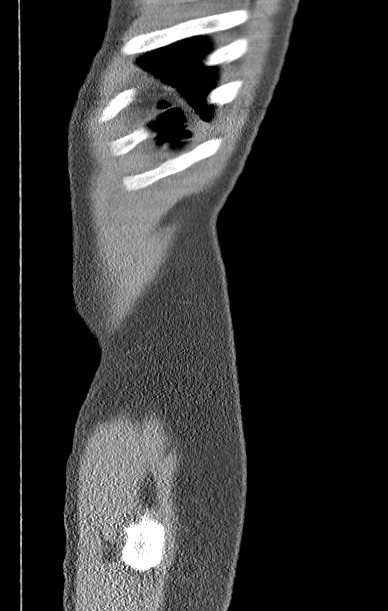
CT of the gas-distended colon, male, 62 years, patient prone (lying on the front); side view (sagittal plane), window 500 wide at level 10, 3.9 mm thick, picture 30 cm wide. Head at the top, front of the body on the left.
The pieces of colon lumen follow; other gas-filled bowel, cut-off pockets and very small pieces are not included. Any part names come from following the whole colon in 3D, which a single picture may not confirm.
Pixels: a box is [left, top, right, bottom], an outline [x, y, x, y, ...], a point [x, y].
The plane lies 15 cm left of the midline. Colon lumen: one piece.
1. Loop of colon: outline [171, 110, 178, 110, 183, 121, 175, 124, 177, 126, 182, 126, 179, 127, 176, 132, 185, 133, 186, 135, 181, 137, 169, 137, 166, 135, 168, 132, 166, 129, 164, 129, 162, 122, 163, 121, 161, 119, 165, 113]; 1.2 cm wide; gas only.